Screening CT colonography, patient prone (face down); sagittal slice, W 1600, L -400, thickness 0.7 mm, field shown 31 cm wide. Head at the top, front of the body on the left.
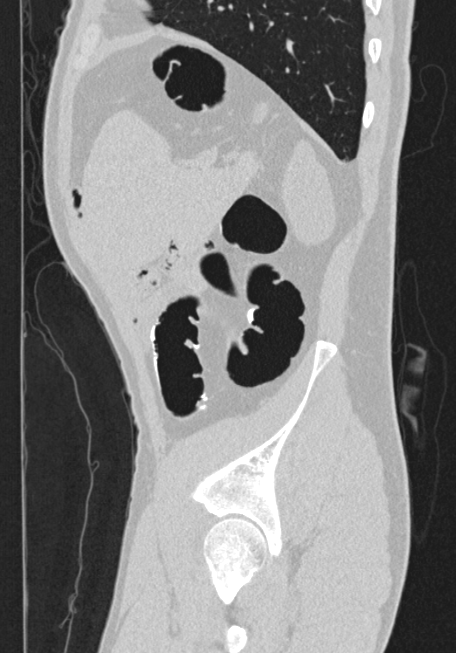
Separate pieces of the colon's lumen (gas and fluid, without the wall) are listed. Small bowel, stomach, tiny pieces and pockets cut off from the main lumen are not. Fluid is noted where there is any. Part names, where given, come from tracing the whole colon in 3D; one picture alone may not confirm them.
Boxes give (left top right bottom), outlines (x y x y ...) and points (x y), in pixels.
The plane lies 9 cm left of the midline. The open lumen of the colon shows in 4 places.
| Part | Place | Width | Content |
| --- | --- | --- | --- |
| sigmoid colon | (150 297 202 414) | 2.7 cm | under 5% fluid, tagged (760 HU), up to 5 mm deep, fluid at (150 324 156 342) |
| descending colon running into the splenic flexure | (153 46 224 110) | 3.2 cm | gas |
| descending colon | (222 195 285 252) | 3.3 cm | gas |
| descending colon near the sigmoid colon | outline (260 266 270 267 278 275 271 281 275 286 287 281 298 291 303 310 297 318 303 333 297 351 279 375 255 385 241 385 230 376 228 359 233 346 243 356 248 354 245 331 264 333 252 323 254 312 260 307 248 297 250 276) | 2.9 cm | gas, with bright residue at its wall |